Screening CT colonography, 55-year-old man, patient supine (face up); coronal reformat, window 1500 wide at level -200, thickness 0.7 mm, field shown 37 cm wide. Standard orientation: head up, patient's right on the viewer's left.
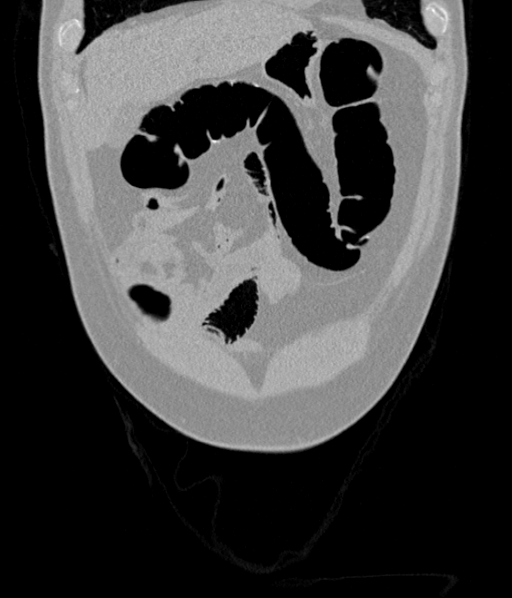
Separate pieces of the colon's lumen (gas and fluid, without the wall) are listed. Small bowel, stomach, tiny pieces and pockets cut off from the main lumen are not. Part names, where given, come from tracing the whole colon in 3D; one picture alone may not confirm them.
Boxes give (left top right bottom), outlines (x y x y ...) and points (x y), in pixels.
Colon lumen: 3 pieces.
| Part | Side | Place | Width | Content |
| --- | --- | --- | --- | --- |
| transverse colon | across the midline | outline (224 82 231 87 243 82 283 102 320 171 329 227 341 242 342 231 356 233 338 222 342 200 363 196 340 191 333 117 369 102 377 107 391 150 392 193 381 221 357 239 366 241 345 244 359 251 352 265 333 270 316 264 292 242 264 157 271 143 262 144 257 135 267 105 252 126 247 117 231 136 213 138 207 128 209 145 195 157 175 143 176 164 185 163 188 170 181 185 139 187 127 181 121 159 130 140 139 135 154 143 159 137 140 127 146 115 160 106 174 111 189 90) | 4.0 cm | no fluid |
| cecum | on the patient's right | outline (139 285 150 287 153 291 159 292 168 298 168 312 165 316 146 312 133 299 130 295 130 292 134 286) | 1.6 cm | gas only |
| transverse colon near the left colic (splenic) flexure | on the patient's left | (320 39 381 106) | 3.3 cm | gas-filled, no fluid |